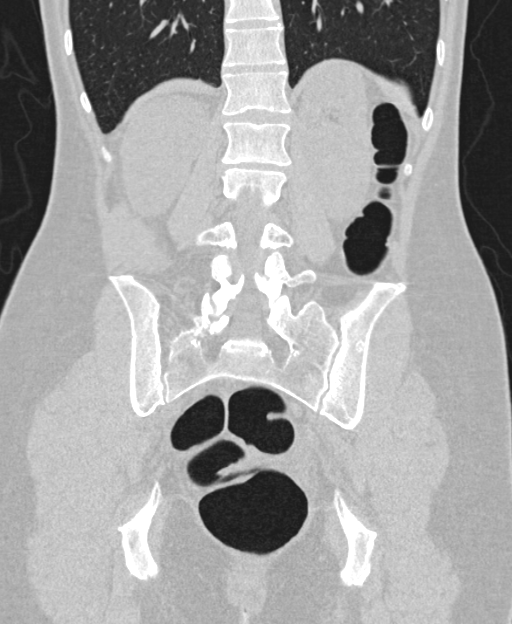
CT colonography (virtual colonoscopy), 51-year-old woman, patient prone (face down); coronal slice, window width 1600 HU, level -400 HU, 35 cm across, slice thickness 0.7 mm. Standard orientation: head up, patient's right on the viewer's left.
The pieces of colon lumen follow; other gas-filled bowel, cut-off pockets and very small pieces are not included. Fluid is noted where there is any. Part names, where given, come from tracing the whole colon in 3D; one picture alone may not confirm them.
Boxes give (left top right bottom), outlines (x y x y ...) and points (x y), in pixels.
The open lumen of the colon shows in 7 places.
1. Sigmoid colon, on the patient's right: (171 396 223 449); 2.5 cm wide.
2. Rectosigmoid region: outline (222 441 229 441 237 446 242 452 242 456 234 461 230 461 226 466 219 468 214 473 218 477 210 483 201 484 194 480 188 471 191 461 202 452); 1.7 cm wide.
3. Rectum, across the midline: (199 472 306 553); 4.9 cm wide.
4. Sigmoid colon, near the midline: (228 389 293 452); 2.6 cm wide.
5. Descending colon, on the patient's left: (344 203 390 273); 2.7 cm wide.
6. Descending colon, on the patient's left: (372 103 406 164); 2.3 cm wide.
7. Descending colon, on the patient's left: (377 169 396 183); 1.0 cm wide.